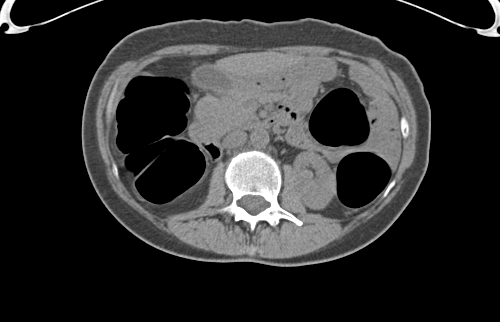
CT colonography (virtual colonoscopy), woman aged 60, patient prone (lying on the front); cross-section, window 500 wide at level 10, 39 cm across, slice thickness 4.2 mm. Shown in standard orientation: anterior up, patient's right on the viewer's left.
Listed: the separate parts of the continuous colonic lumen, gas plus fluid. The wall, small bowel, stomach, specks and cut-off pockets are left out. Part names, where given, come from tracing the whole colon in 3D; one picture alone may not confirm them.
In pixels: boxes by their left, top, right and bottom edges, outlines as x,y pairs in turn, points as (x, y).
Height: about 8 cm above the top of the iliac crests. The open lumen of the colon shows in 5 places.
1. Transverse colon running into the right colic (hepatic) flexure, on the patient's right: (l=117, t=77, r=187, b=145); 3.4 cm wide; no fluid.
2. Right colic (hepatic) flexure running into the ascending colon, on the patient's right: outline (167,139,170,140,170,142,160,149,143,165,137,166,128,164,127,159,129,155); 1.2 cm wide; no fluid.
3. Ascending colon near the right colic (hepatic) flexure, on the patient's right: outline (179,141,197,148,203,157,203,170,192,184,172,198,154,202,140,192,137,180); 3.2 cm wide; gas only.
4. Transverse colon, on the patient's left: (l=310, t=90, r=367, b=145); 3.3 cm wide; no fluid.
5. Descending colon, on the patient's left: (l=338, t=153, r=387, b=206); 3.6 cm wide; filled with gas.
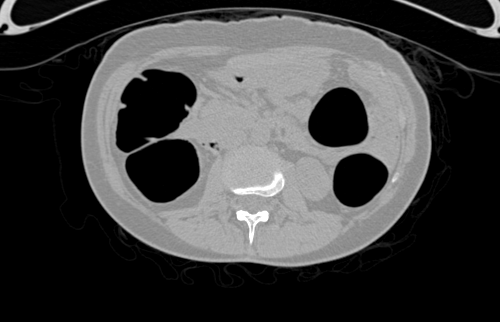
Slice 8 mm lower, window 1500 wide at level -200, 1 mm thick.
4 separate pieces of colon lumen.
1. Transverse colon running into the right colic (hepatic) flexure, on the patient's right: (l=116, t=70, r=195, b=151); 4.4 cm wide; gas-filled, no fluid.
2. Ascending colon near the right colic (hepatic) flexure, on the patient's right: (l=126, t=140, r=198, b=201); 4.5 cm wide; no fluid.
3. Transverse colon, on the patient's left: (l=309, t=88, r=367, b=146); 4.2 cm wide; filled with gas.
4. Descending colon, on the patient's left: (l=334, t=154, r=387, b=206); 3.7 cm wide; gas only.
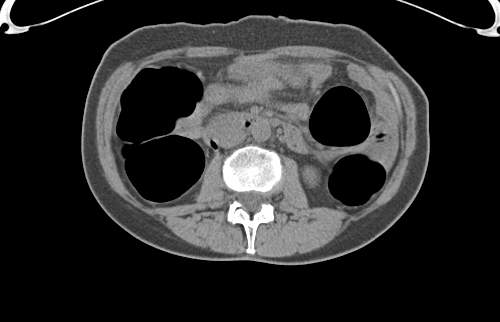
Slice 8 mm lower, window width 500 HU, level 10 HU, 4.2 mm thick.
4 separate pieces of colon lumen.
1. Transverse colon running into the right colic (hepatic) flexure, on the patient's right: (l=117, t=68, r=200, b=140); 3.8 cm wide; no fluid.
2. Ascending colon, on the patient's right: (l=126, t=136, r=203, b=200); 4.7 cm wide; gas only.
3. Transverse colon, on the patient's left: (l=310, t=87, r=368, b=144); 4.1 cm wide; filled with gas.
4. Descending colon, on the patient's left: outline (366,162,372,165,377,164,382,168,384,172,383,181,364,201,349,204,345,201,359,195,339,181,336,182,338,191,334,194,330,188,331,180,335,176,340,163,343,163,342,167,344,168); 2.5 cm wide; no fluid.